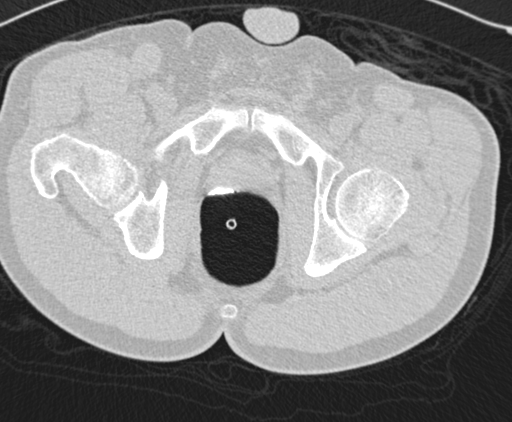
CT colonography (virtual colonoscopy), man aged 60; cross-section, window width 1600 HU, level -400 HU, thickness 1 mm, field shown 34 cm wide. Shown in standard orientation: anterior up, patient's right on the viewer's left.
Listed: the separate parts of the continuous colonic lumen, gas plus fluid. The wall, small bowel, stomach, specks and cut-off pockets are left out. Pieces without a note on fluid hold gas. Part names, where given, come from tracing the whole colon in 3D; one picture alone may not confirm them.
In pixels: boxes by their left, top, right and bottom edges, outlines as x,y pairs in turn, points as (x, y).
Position: prone (face down), as the fluid layers on the anterior side.
Height: about 17 cm below the iliac crests. One piece of colon lumen.
1. Rectum, near the midline: (l=201, t=188, r=277, b=285); 5.0 cm wide; fluid fills about 5%, tagged (680 HU), up to 7 mm deep, fluid at (l=207, t=188, r=236, b=197).